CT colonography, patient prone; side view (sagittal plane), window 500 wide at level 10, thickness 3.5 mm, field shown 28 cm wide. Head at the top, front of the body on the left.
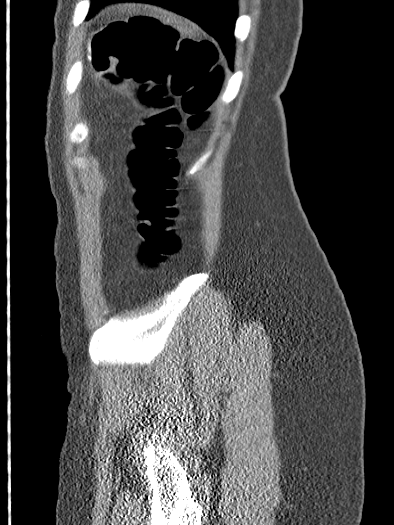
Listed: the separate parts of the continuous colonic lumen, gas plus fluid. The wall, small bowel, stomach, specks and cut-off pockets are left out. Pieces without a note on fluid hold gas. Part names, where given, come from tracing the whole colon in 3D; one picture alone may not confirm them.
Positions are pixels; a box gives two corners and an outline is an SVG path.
The plane lies 11 cm left of the midline. The open lumen of the colon shows in 3 places.
| Part | Place | Width | Content |
| --- | --- | --- | --- |
| descending colon running into the splenic flexure | outline M141 17L156 20L176 34L175 52L181 49L184 40L206 41L215 49L216 59L205 73L218 71L220 79L216 94L206 107L187 112L183 106L184 96L198 86L197 82L176 94L172 90L171 72L166 73L164 80H138L121 73V59L114 54L105 57L104 68L97 67L89 58L93 55L88 50L89 42L96 35L111 24H128L132 18Z | 3.9 cm | a little fluid, up to 4 mm deep, fluid at x1=88 y1=42 x2=92 y2=51 |
| transverse colon | outline M170 110L178 119L160 125L164 129H176L181 137L177 146H162L164 150L174 151V155L163 160L173 159L176 169L169 177L173 187L161 189L174 192L171 203L161 205L164 210L173 211L160 218L164 222L161 230L175 238L176 246L172 251L150 253L146 247L148 241L139 227L144 224L152 228L154 223L148 217H139L143 211L137 201L140 189L131 173L130 156L138 148V129Z | 2.5 cm | gas |
| transverse colon near the splenic flexure | x1=144 y1=89 x2=168 y2=104 | 0.7 cm | gas |